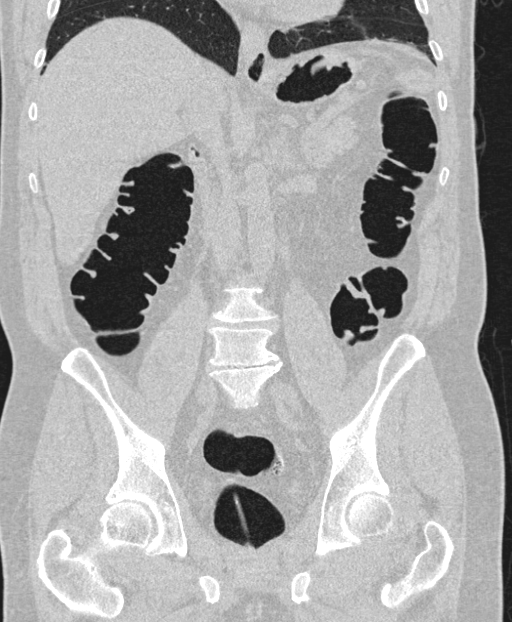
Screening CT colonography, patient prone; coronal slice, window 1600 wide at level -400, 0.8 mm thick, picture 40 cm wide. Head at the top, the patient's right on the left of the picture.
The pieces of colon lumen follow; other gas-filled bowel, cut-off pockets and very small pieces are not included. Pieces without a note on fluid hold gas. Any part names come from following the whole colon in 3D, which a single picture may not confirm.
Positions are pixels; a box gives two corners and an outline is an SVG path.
7 separate pieces of colon lumen.
Hepatic flexure running into the ascending colon, on the patient's right, at outline M164 154L179 158L167 167L186 166L192 174V192L182 189L191 198L184 242L168 247L175 255L171 266L163 265L164 282L142 273L155 292L143 294L148 303L138 312L143 317L138 326L94 330L75 305V299L86 297L72 293L71 282L79 271L97 276L84 266L93 250L112 259L98 240L120 236L107 232L118 208L127 215L135 210L118 201L130 196L121 186L135 184L124 177Z: 4.4 cm wide. Ascending colon near the cecum, on the patient's right, at x1=97 y1=333 x2=138 y2=355: 1.5 cm wide. Rectosigmoid region, near the midline, at x1=204 y1=432 x2=273 y2=475: 2.8 cm wide. Rectum, near the midline, at x1=215 y1=487 x2=283 y2=546: 2.7 cm wide. Descending colon, on the patient's left, at outline M342 286L354 299H365L368 305L367 313L376 317L377 323L375 325L362 324L358 328L359 334L376 329L370 338H358L351 344L350 341L355 337V334L350 329L345 328L340 337L334 332L331 306Z: 2.5 cm wide. Descending colon near the splenic flexure, on the patient's left, at outline M408 97L423 100L427 106L421 108L429 113L435 128L436 141L427 146L434 149L433 162L427 172L410 170L421 180L415 188L400 186L413 197L409 207L413 214L409 219L396 215L394 218L400 222L395 224L398 229L409 224V233L396 254L381 256L370 250L369 244L378 242L366 237L362 228L365 184L376 179L375 175L394 179L378 171L385 160L409 168L388 155L393 150L384 146L382 121L387 102Z: 3.9 cm wide. Descending colon, on the patient's left, at x1=363 y1=267 x2=406 y2=317: 2.6 cm wide.